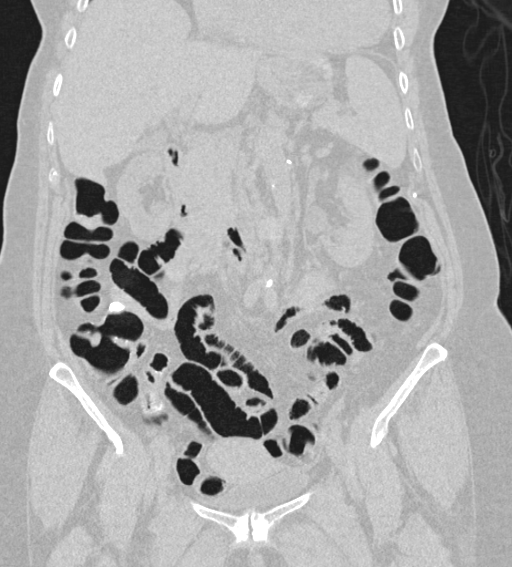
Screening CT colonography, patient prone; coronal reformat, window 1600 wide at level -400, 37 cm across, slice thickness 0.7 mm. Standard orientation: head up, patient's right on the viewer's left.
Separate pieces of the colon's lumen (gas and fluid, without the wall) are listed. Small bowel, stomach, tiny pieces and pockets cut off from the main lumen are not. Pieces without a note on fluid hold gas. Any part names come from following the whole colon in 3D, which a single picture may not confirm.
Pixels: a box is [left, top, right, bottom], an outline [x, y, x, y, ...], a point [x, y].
Colon lumen: 16 pieces.
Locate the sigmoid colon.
On the patient's left, [290, 425, 313, 453], 1.2 cm wide; sigmoid colon near the descending colon, on the patient's left, [399, 236, 435, 279], 2.2 cm wide.
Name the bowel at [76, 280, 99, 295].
Transverse colon, 0.8 cm wide.
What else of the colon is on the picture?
Transverse colon near the right colic (hepatic) flexure, on the patient's right, [61, 240, 108, 258], 1.2 cm wide.
Transverse colon running into the right colic (hepatic) flexure, on the patient's right, [65, 223, 111, 239], 1.1 cm wide.
Cecum, on the patient's right, outline [125, 312, 136, 316, 142, 324, 142, 329, 135, 339, 117, 335, 107, 336, 117, 347, 128, 352, 128, 357, 121, 367, 114, 371, 98, 368, 72, 349, 72, 336, 87, 340, 92, 348, 97, 347, 102, 333, 96, 329, 103, 325, 108, 316, 119, 316], 2.0 cm wide.
Right colic (hepatic) flexure, on the patient's right, outline [77, 179, 85, 179, 103, 188, 102, 197, 104, 201, 106, 203, 112, 202, 117, 210, 117, 217, 113, 223, 105, 222, 102, 213, 99, 211, 92, 215, 77, 211], 1.9 cm wide.
Transverse colon near the right colic (hepatic) flexure, on the patient's right, [80, 268, 95, 276], 0.6 cm wide.
Transverse colon, on the patient's right, [81, 297, 98, 310], 0.9 cm wide.
Upper cecum or lowest ascending colon, on the patient's right, [109, 302, 124, 311], 0.7 cm wide, fluid-filled, almost no gas, tagged bright, near 1880 HU.
Cecum, on the patient's right, [115, 377, 136, 403], 1.4 cm wide.
Left colic (splenic) flexure, on the patient's left, [375, 172, 388, 186], 0.8 cm wide.
Descending colon near the left colic (splenic) flexure, on the patient's left, [376, 197, 416, 240], 2.5 cm wide.
Descending colon running into the left colic (splenic) flexure, on the patient's left, [380, 186, 398, 197], 0.6 cm wide.
Sigmoid-descending junction, on the patient's left, [390, 301, 410, 319], 1.1 cm wide.
Sigmoid-descending junction, on the patient's left, [394, 282, 416, 299], 1.0 cm wide.